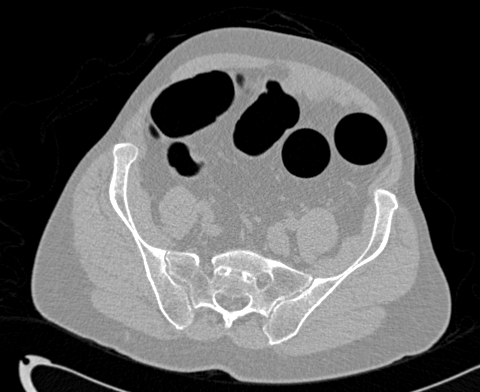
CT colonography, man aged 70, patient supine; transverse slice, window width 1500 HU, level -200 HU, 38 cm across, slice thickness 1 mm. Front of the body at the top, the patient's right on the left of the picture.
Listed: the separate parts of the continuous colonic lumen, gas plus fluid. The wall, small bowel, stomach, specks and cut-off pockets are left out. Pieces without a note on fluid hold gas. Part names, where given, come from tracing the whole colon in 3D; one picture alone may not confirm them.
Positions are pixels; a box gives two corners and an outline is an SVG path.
The slice lies about 6 cm below the iliac crests. The open lumen of the colon shows in 5 places.
| Part | Side | Place | Width |
| --- | --- | --- | --- |
| colonic loop | on the patient's right | x1=151 y1=71 x2=233 y2=136 | 4.0 cm |
| colonic loop | on the patient's right | outline M174 143H181L185 146L188 155L198 168L193 174H181L174 166L170 164L168 153L170 147Z | 1.6 cm |
| colonic loop | near the midline | outline M271 81L276 82L285 94L295 100L298 118L262 152L249 154L235 144L236 124L259 96L268 92L267 83Z | 3.3 cm |
| colonic loop | on the patient's left | x1=282 y1=129 x2=329 y2=177 | 3.6 cm |
| colonic loop | on the patient's left | x1=335 y1=113 x2=386 y2=164 | 3.8 cm |